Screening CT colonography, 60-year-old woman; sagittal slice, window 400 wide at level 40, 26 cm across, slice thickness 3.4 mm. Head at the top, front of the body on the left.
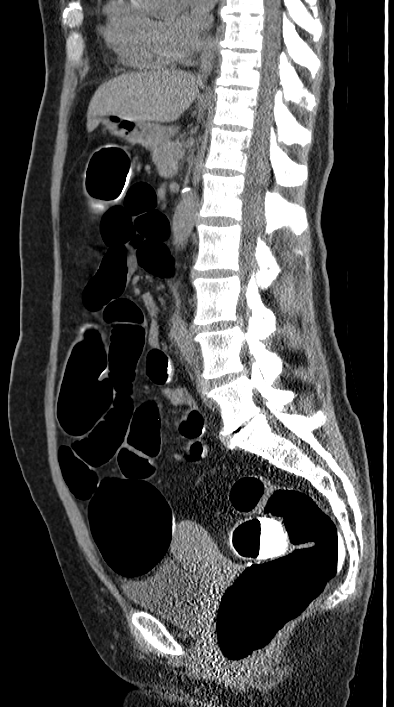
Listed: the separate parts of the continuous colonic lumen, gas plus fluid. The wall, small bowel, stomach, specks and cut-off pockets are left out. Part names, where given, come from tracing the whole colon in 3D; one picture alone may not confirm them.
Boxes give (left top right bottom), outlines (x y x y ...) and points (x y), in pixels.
Patient supine (face up): fluid settles along the back wall.
The plane lies in the midline. Colon lumen: 6 pieces.
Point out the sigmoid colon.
(231 478 262 510), 1.8 cm wide, gas-filled, no fluid; (233 519 285 557), 2.6 cm wide, 60% of it is fluid, contrast-tagged, about 1150 HU, up to 20 mm deep, fluid at (256 519 285 557).
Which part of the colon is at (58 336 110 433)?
Transverse colon, 3.0 cm wide, gas only.
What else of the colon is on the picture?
Transverse colon, (87 149 130 199), 2.8 cm wide, a little fluid, tagged (980 HU), up to 5 mm deep, fluid at (124 171 130 182).
Cecum, (91 481 174 575), 5.3 cm wide, almost all gas.
Rectum near the sigmoid colon, outline (277 492 307 496 340 534 344 555 338 572 335 570 326 578 320 591 299 613 276 626 264 644 243 656 231 657 225 654 218 633 220 607 228 590 241 576 241 582 246 582 250 569 245 570 250 565 278 561 318 545 309 538 293 542 284 515 270 508 267 511), 4.0 cm wide, a little fluid, tagged (940 HU), up to 6 mm deep, fluid at (336 531 344 572).